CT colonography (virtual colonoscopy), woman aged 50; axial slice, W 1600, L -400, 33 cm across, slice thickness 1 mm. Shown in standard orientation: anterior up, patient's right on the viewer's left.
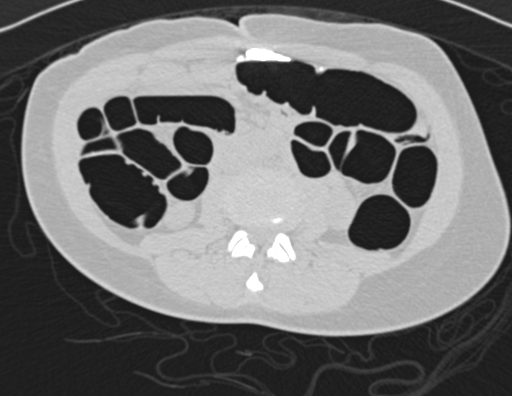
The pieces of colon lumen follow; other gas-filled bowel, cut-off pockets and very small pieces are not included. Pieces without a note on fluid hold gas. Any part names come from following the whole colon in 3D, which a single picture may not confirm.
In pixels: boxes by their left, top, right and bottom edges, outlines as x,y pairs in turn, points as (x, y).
The fluid lies against the front wall of the bowel, so the patient is prone (lying on the front).
The slice lies about 4 cm above the iliac crests. The open lumen of the colon shows in 5 places.
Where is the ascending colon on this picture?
On the patient's right, outline (109,155,120,156,126,165,139,169,143,177,149,176,151,184,164,197,164,210,152,226,145,225,145,213,133,219,135,226,124,225,105,213,92,197,91,184,84,179,80,161), 3.4 cm wide.
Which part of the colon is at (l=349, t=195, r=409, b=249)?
Descending colon, 3.3 cm wide.
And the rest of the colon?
Transverse colon, on the patient's left, outline (254,48,309,65,317,75,327,70,369,75,404,95,414,108,415,118,402,131,383,130,361,122,334,124,317,116,313,104,309,112,301,113,287,100,275,101,265,89,254,93,237,74,239,58), 3.5 cm wide, 5% of it is fluid, tagged bright, near 1520 HU, up to 10 mm deep, fluid at (l=239, t=48, r=289, b=62).
Sigmoid colon, on the patient's left, (l=329, t=131, r=394, b=182), 2.7 cm wide.
Sigmoid colon, on the patient's left, (l=393, t=147, r=436, b=206), 2.6 cm wide.